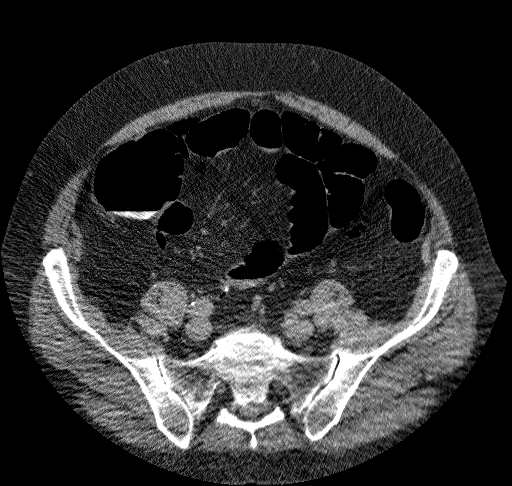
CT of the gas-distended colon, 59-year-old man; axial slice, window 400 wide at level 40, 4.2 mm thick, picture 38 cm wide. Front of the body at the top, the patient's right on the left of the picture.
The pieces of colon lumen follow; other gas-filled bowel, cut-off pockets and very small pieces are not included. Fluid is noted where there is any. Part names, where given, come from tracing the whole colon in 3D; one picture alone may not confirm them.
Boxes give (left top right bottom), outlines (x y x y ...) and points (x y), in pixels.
The fluid lies against the posterior wall of the bowel, so the patient is supine.
Level: about 6 cm below the top of the iliac crests. 2 separate pieces of colon lumen.
1. Colon, on the patient's right: (96 131 182 219); 5.2 cm wide; about 5% fluid, about 190 HU, up to 8 mm deep, fluid at (111 209 156 219).
2. Colon, on the patient's left: (387 181 423 240); 2.0 cm wide.